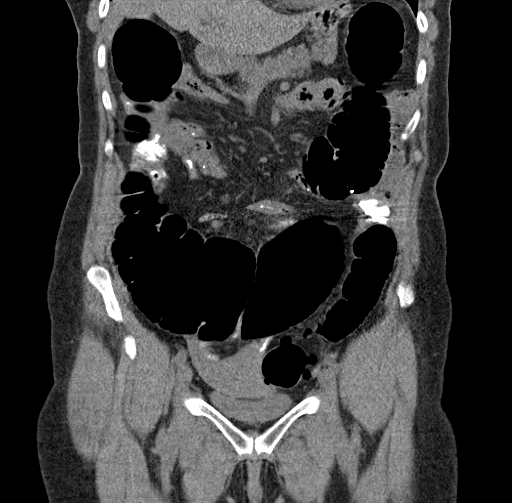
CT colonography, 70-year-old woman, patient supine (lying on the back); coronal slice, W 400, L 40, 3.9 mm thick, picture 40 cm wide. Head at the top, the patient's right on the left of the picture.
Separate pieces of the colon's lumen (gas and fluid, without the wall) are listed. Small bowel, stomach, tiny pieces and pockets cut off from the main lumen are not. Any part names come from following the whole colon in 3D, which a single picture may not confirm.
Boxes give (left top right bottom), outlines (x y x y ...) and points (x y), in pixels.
The open lumen of the colon shows in 10 places.
| Part | Side | Place | Width | Content |
| --- | --- | --- | --- | --- |
| colon | on the patient's right | (113 20 180 100) | 4.5 cm | gas-filled, no fluid |
| colon | on the patient's right | outline (147 193 162 208 158 220 151 223 157 234 167 218 176 216 185 223 184 231 177 237 179 241 193 232 202 246 210 240 230 241 253 254 251 284 225 336 202 337 200 330 207 325 205 319 199 321 193 332 172 330 161 324 162 315 153 321 134 299 133 293 140 287 129 288 136 281 133 278 126 282 119 268 134 255 117 261 113 244 120 239 117 230 123 223 141 223 126 219 143 215 141 206 128 211 127 199) | 6.3 cm | gas only |
| colon | on the patient's right | (126 176 145 191) | 1.1 cm | no fluid |
| colon | on the patient's right | (130 119 143 129) | 0.7 cm | filled with gas |
| colon | on the patient's right | (132 139 163 161) | 1.2 cm | filled with fluid, contrast-tagged, about 310 HU |
| colon | near the midline | outline (310 220 336 232 341 259 334 281 315 306 296 322 265 334 243 333 257 283 260 254 289 229) | 5.8 cm | gas-filled, no fluid |
| colon | near the midline | (263 337 303 385) | 2.8 cm | gas-filled, no fluid |
| colon | on the patient's left | outline (365 91 381 99 377 106 385 110 387 118 383 121 387 126 379 128 387 130 388 136 380 139 388 142 388 150 384 159 377 159 382 165 376 168 379 175 374 183 367 183 366 189 356 192 346 182 344 195 328 196 321 191 318 181 310 180 307 172 310 150 321 138 332 151 330 160 334 163 341 158 337 154 341 148 328 135 329 127 339 125 334 121 339 114 350 116 352 113 346 109 350 102 358 92) | 3.4 cm | gas-filled, no fluid |
| colon | on the patient's left | outline (376 226 386 228 392 236 394 251 390 268 375 301 361 319 346 333 331 339 319 332 329 323 329 312 339 301 352 303 344 295 344 285 353 273 354 261 365 261 360 253 355 252 355 244) | 2.7 cm | no fluid |
| colon | on the patient's left | (347 4 402 83) | 4.0 cm | filled with gas |